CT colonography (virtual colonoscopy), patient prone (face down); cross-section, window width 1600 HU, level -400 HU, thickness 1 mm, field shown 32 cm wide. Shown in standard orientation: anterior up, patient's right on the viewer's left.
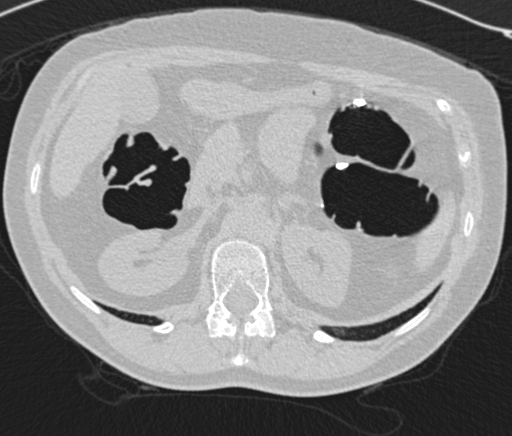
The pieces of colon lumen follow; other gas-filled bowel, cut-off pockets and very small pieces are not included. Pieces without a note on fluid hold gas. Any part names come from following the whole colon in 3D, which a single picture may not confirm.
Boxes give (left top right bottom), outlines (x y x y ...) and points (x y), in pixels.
The slice lies about 11 cm above the iliac crests. 3 separate pieces of colon lumen.
1. Hepatic flexure, on the patient's right: (103 133 189 228); 2.6 cm wide.
2. Descending colon near the splenic flexure, on the patient's left: (322 163 437 235); 3.8 cm wide; gas, with bright residue at its wall.
3. Splenic flexure, on the patient's left: (329 107 409 168); 3.0 cm wide.
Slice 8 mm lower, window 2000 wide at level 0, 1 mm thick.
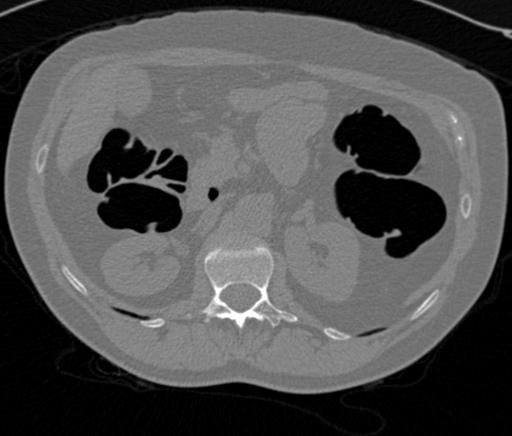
Colon lumen: 5 pieces.
1. Transverse colon running into the hepatic flexure, on the patient's right: outline (113 129 121 129 128 134 128 139 122 146 124 150 131 149 138 140 146 153 155 152 149 165 133 177 120 176 112 182 112 175 107 171 106 187 102 191 95 191 88 183 89 166 102 148 106 135); 1.8 cm wide.
2. Hepatic flexure running into the ascending colon, on the patient's right: (98 183 181 232); 2.8 cm wide.
3. Hepatic flexure, on the patient's right: outline (176 156 182 157 186 162 186 174 184 181 169 178 163 176 160 173 155 173 150 177 146 177 153 171 157 171 166 166); 1.2 cm wide.
4. Splenic flexure running into the transverse colon, on the patient's left: (334 106 419 174); 3.2 cm wide.
5. Descending colon near the splenic flexure, on the patient's left: outline (350 170 354 174 364 172 427 187 444 206 442 225 407 254 390 255 387 240 401 236 399 228 373 236 356 227 339 209 336 182); 3.4 cm wide.
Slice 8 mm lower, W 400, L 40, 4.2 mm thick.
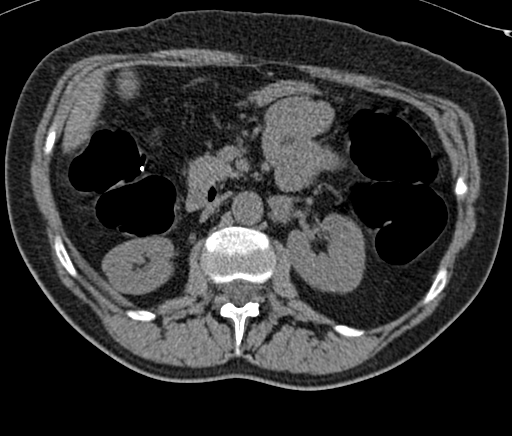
Colon lumen: 4 pieces.
1. Transverse colon running into the hepatic flexure, on the patient's right: outline (101 132 110 133 110 140 106 146 112 149 118 147 118 134 128 137 137 152 136 159 119 178 103 190 98 189 95 176 91 179 91 188 79 188 71 178 72 165 89 149 94 136); 2.1 cm wide.
2. Ascending colon near the hepatic flexure, on the patient's right: (98 177 173 232); 2.6 cm wide.
3. Splenic flexure running into the transverse colon, on the patient's left: (352 115 429 180); 3.3 cm wide.
4. Descending colon, on the patient's left: (358 184 445 262); 3.2 cm wide.